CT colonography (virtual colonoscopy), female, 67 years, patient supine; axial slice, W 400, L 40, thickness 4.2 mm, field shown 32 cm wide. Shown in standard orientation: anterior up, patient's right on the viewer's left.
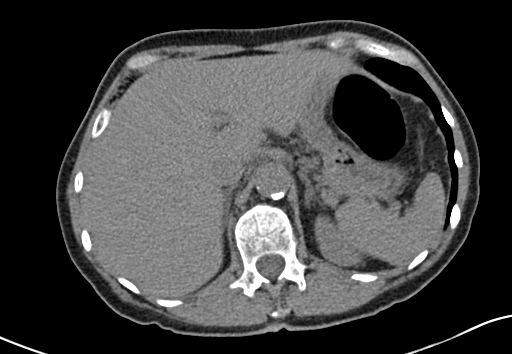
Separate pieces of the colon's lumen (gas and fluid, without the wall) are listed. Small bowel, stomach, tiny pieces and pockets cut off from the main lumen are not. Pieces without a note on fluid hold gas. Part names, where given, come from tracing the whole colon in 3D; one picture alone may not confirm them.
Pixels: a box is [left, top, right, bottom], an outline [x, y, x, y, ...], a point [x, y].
Height: about 12 cm above the iliac crests. One piece of colon lumen.
Left colic (splenic) flexure, on the patient's left, at [336, 78, 402, 156]: 3.3 cm wide.